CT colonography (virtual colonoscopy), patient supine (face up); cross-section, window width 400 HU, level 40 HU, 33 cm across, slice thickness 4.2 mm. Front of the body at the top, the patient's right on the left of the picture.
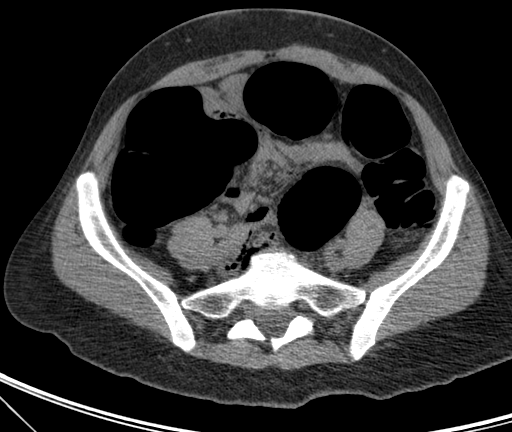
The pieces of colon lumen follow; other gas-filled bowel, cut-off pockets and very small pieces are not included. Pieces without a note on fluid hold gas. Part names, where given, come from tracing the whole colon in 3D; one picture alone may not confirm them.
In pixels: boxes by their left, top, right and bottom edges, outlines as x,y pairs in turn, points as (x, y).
The slice lies about 3 cm below the iliac crests. Colon lumen: 6 pieces.
Stretch from the ascending colon to the cecum, on the patient's right, at outline (170,89,193,91,201,114,212,122,235,121,249,127,255,144,248,155,231,160,209,142,204,143,202,149,229,174,220,190,206,203,161,224,131,222,119,215,114,198,118,161,124,167,130,155,135,154,156,167,160,162,152,149,128,144,129,121,143,101): 4.1 cm wide. Ascending colon, on the patient's right, at (l=129, t=230, r=149, b=242): 0.7 cm wide. Transverse colon, near the midline, at (l=245, t=64, r=334, b=137): 4.2 cm wide. Sigmoid colon, on the patient's left, at (l=281, t=169, r=358, b=247): 3.7 cm wide. Transverse colon, on the patient's left, at (l=345, t=86, r=408, b=155): 3.5 cm wide. Sigmoid-descending junction, on the patient's left, at outline (402,152,410,152,418,157,423,173,417,176,397,175,386,187,388,189,419,184,400,200,399,205,402,207,419,195,429,193,432,201,427,214,431,216,421,221,412,219,405,225,399,219,395,225,390,225,376,203,381,195,370,192,363,175,367,166,382,168): 1.5 cm wide.